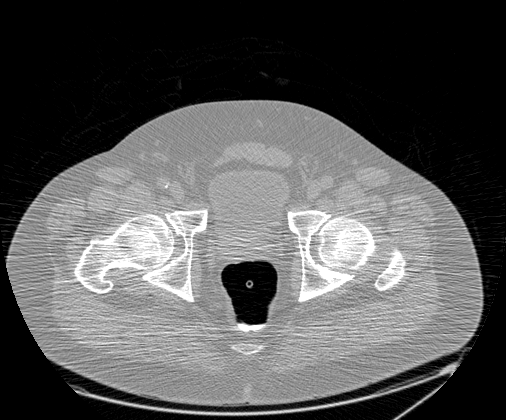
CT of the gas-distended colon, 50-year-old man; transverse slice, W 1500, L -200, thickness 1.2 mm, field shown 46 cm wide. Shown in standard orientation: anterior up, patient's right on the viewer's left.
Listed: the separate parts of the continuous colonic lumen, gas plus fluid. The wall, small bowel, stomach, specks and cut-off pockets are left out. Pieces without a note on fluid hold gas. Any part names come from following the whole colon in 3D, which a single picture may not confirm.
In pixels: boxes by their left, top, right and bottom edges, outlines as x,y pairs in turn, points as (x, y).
Position: supine (face up), as the fluid layers on the back side.
Level: about 15 cm below the top of the iliac crests. Colon lumen: one piece.
1. Rectum, near the midline: (l=222, t=262, r=276, b=331); 4.3 cm wide; 10% of it is fluid, contrast-tagged, about 810 HU, up to 10 mm deep, fluid at (l=236, t=321, r=265, b=331).